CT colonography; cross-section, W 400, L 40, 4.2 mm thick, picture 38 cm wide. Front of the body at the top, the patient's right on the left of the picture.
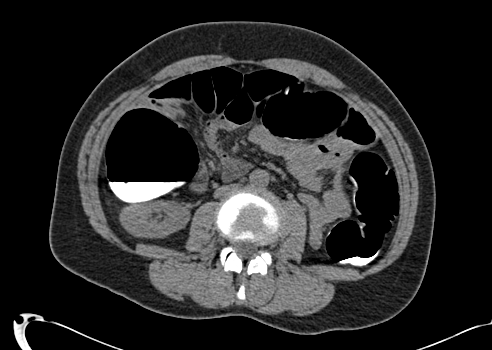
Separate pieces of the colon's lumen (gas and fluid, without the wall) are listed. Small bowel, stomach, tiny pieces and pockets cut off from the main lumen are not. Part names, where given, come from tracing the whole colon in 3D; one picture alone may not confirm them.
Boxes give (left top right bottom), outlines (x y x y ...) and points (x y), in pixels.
The fluid lies against the back wall of the bowel, so the patient is supine.
Height: about 4 cm above the top of the iliac crests. 3 separate pieces of colon lumen.
Ascending colon, on the patient's right, at (107 110 197 202): 6.2 cm wide, 20% of it is fluid, tagged (640 HU), up to 19 mm deep, fluid at (110 179 184 202). Transverse colon, on the patient's left, at (263 93 343 137): 3.3 cm wide, gas-filled, no fluid. Descending colon, on the patient's left, at outline (365 153 381 160 385 167 384 177 392 172 397 211 387 218 388 226 381 233 372 259 364 264 340 262 327 248 327 240 339 224 352 222 358 235 367 242 369 240 368 224 360 218 364 213 356 200 361 184 351 172 354 160): 3.0 cm wide, fluid fills about 5%, contrast-tagged, about 910 HU, up to 9 mm deep, fluid at (339 253 374 264).